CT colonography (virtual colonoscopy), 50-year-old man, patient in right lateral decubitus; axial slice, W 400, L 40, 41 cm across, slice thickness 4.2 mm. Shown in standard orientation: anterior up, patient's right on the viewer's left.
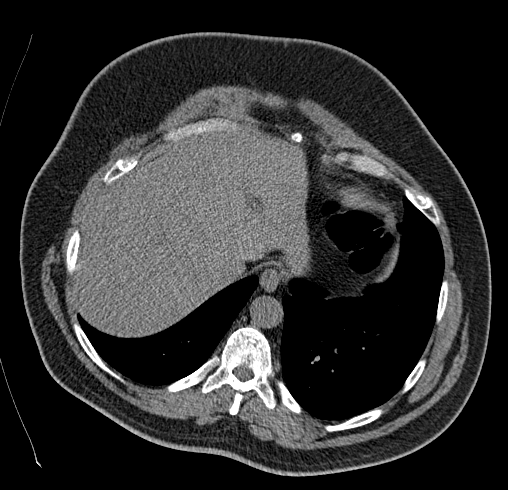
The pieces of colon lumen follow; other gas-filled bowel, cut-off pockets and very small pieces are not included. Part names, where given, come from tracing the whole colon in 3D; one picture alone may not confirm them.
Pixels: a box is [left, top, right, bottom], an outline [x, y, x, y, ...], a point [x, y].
The slice lies about 20 cm above the top of the iliac crests. One piece of colon lumen.
1. Splenic flexure, on the patient's left: outline [338, 215, 354, 217, 361, 221, 367, 221, 371, 225, 374, 223, 376, 226, 372, 227, 369, 232, 373, 234, 379, 231, 376, 240, 380, 243, 387, 237, 386, 243, 378, 248, 376, 262, 368, 270, 357, 269, 351, 261, 351, 255, 366, 249, 367, 245, 355, 248, 360, 243, 359, 239, 348, 250, 344, 250, 331, 236, 328, 229, 329, 221]; 2.2 cm wide; no fluid.